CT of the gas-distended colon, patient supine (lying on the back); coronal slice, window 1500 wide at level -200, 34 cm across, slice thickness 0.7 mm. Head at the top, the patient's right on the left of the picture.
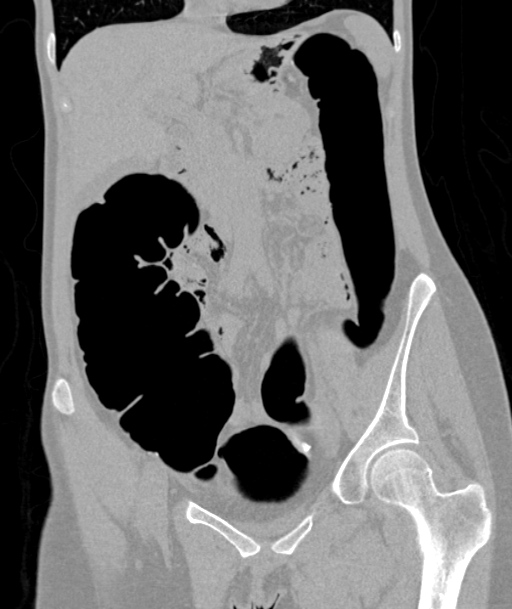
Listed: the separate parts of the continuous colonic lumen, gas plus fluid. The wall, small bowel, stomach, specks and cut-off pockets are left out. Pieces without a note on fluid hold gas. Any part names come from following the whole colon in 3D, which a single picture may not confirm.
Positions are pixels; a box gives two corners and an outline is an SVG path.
4 separate pieces of colon lumen.
1. Stretch from the hepatic flexure to the cecum, on the patient's right: outline M134 174L164 176L193 199L197 224L191 232L183 226L178 245L169 247L159 235L161 259L132 255L138 269L154 265L165 271L155 295L169 281L177 283L176 297L192 295L199 315L184 336L206 332L212 349L198 358L217 355L230 371L231 412L212 456L189 471L168 465L121 426V417L143 394L121 410L105 406L89 381L78 337L79 280L71 266L77 220L91 205L104 204L116 182Z; 6.7 cm wide.
2. Transverse colon, near the midline: x1=218 y1=425 x2=306 y2=500; 4.2 cm wide.
3. Sigmoid colon, near the midline: x1=262 y1=342 x2=307 y2=422; 2.6 cm wide.
4. Stretch from the sigmoid-descending junction to the splenic flexure, on the patient's left: outline M316 34L336 36L350 50L361 52L376 81L393 236V276L381 300L380 327L373 341L364 347L354 343L344 328L346 321L360 325L359 300L330 201L331 184L319 127L321 98L312 96L309 77L294 60L305 41Z; 4.0 cm wide.